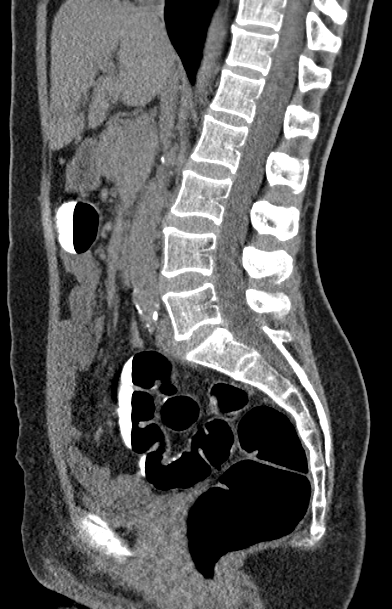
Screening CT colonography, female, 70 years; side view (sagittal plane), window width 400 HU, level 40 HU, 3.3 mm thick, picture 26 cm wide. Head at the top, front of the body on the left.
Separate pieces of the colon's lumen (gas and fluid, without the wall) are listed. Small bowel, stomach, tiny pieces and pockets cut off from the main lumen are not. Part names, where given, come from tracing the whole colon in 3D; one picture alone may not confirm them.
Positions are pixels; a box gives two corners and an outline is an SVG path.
The fluid lies against the anterior wall of the bowel, so the patient is prone (face down).
The plane lies in the midline. The open lumen of the colon shows in 9 places.
1. Transverse colon: x1=56 y1=202 x2=96 y2=252; 2.5 cm wide; about 50% fluid, tagged (770 HU), up to 14 mm deep, fluid at x1=56 y1=202 x2=77 y2=252.
2. Sigmoid colon: x1=119 y1=390 x2=159 y2=451; 1.9 cm wide; fluid fills about 40%, tagged bright, near 950 HU, up to 11 mm deep, fluid at x1=119 y1=390 x2=134 y2=446.
3. Sigmoid colon: x1=122 y1=353 x2=168 y2=387; 1.9 cm wide; about 20% fluid, tagged (880 HU), up to 8 mm deep, fluid at x1=122 y1=359 x2=133 y2=384.
4. Sigmoid colon: outline M159 451L158 462L161 467H168L179 461L184 453L190 455L194 451L209 468V471L191 484L160 488L148 478L147 474L143 476L140 467L143 456L148 457L151 453Z; 1.7 cm wide; fluid fills about 10%, tagged bright, near 450 HU, up to 5 mm deep, fluid at x1=140 y1=456 x2=147 y2=476.
5. Sigmoid colon: x1=163 y1=396 x2=197 y2=428; 1.9 cm wide; no fluid.
6. Rectum: outline M247 461L304 478L308 484L305 510L285 534L230 548L213 560L211 574H204L191 548V515L196 504L212 489L229 492L231 487L222 477L236 464Z; 4.6 cm wide; gas only.
7. Sigmoid colon: outline M208 423H223L226 425L230 434V444L227 455L217 465H214L210 460L203 446L197 444L194 449L193 448L194 438L199 432L204 436L211 434V430L207 426Z; 1.6 cm wide; filled with gas.
8. Sigmoid colon: x1=219 y1=384 x2=245 y2=410; 1.3 cm wide; no fluid.
9. Upper rectum or lowest sigmoid colon: outline M258 407L269 408L279 413L290 424L303 452L306 471L260 457V449L256 446L250 450L244 448L239 432L240 425L243 419Z; 2.6 cm wide; filled with gas.